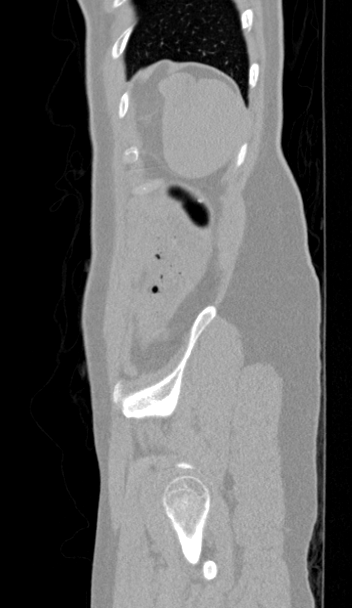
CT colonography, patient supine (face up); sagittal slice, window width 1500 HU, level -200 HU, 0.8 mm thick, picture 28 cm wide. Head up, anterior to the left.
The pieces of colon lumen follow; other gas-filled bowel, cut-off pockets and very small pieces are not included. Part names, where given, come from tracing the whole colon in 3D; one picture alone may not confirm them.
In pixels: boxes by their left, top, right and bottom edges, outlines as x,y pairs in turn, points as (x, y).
The plane lies 11 cm left of the midline. Colon lumen: one piece.
1. Descending colon: outline (177,189,183,194,185,194,192,202,198,204,204,209,206,214,205,223,200,224,191,217,185,207,185,196,183,195,179,197,173,195,171,191); 1.1 cm wide; filled with gas.